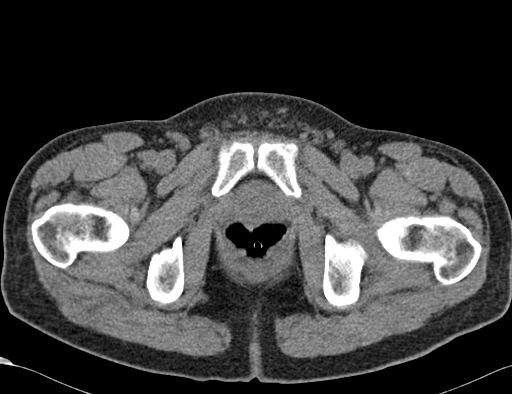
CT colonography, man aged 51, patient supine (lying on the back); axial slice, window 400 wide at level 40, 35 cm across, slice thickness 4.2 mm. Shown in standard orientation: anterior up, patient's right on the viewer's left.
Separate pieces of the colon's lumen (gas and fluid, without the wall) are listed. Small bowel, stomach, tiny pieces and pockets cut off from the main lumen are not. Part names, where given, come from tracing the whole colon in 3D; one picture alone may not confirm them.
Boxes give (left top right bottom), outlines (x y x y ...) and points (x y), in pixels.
The slice lies about 19 cm below the iliac crests. The open lumen of the colon shows in one place.
1. Rectum, near the midline: outline (237 225 243 228 248 238 252 237 255 232 261 227 280 227 283 229 283 231 278 238 268 243 262 251 260 251 264 246 263 242 259 238 255 239 251 244 254 251 249 252 248 248 245 245 240 244 228 234 228 230); 1.1 cm wide; gas only.